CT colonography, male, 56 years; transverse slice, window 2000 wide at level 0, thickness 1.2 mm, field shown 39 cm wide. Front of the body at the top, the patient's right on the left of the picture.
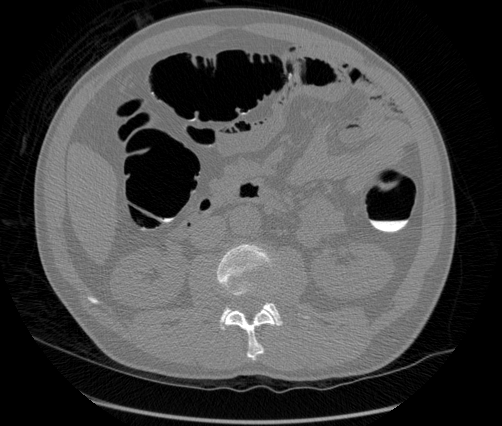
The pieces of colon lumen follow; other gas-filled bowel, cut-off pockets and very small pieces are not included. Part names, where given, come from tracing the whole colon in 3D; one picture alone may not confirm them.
In pixels: boxes by their left, top, right and bottom edges, outlines as x,y pairs in turn, points as (x, y).
Position: supine (face up), as the fluid layers on the back side.
The slice lies about 7 cm above the iliac crests. The open lumen of the colon shows in 5 places.
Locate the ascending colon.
On the patient's right, (l=124, t=129, r=199, b=216), 4.8 cm wide, gas-filled; some tagged residue lies along the wall; on the patient's right, outline (129,205,139,211,142,215,157,221,159,223,157,224,158,225,156,224,150,230,143,230,142,226,139,224,143,223,138,218,136,219,137,221,134,220), 0.9 cm wide, 10% of it is fluid, up to 4 mm deep, fluid at (l=142, t=226, r=150, b=230).
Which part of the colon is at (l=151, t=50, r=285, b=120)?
Transverse colon, 3.7 cm wide, gas, with bright residue at its wall.
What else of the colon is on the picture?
Descending colon, on the patient's left, (l=366, t=177, r=414, b=231), 3.0 cm wide, about 20% fluid, tagged bright, near 1070 HU, up to 11 mm deep, fluid at (l=371, t=218, r=407, b=231).
Descending colon, on the patient's left, (l=382, t=171, r=397, b=181), 0.7 cm wide, filled with gas.